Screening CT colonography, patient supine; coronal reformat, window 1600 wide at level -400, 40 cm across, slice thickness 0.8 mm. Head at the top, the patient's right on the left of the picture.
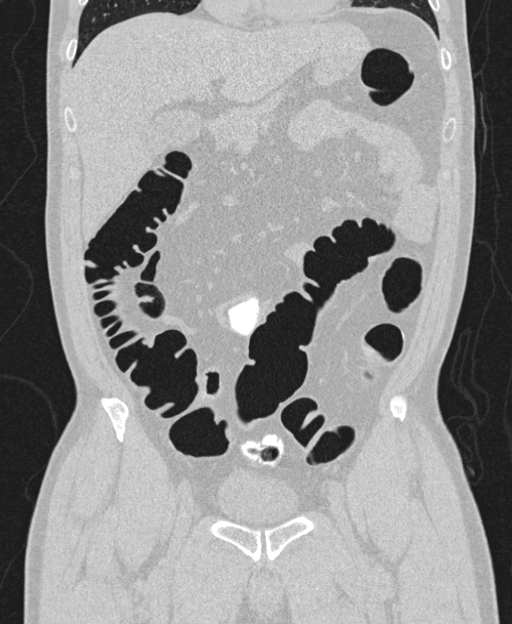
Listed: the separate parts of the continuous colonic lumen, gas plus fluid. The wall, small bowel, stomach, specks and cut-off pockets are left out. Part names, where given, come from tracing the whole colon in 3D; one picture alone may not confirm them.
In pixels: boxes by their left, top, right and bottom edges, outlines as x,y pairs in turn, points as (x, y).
Colon lumen: 15 pieces.
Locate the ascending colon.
On the patient's right, outline (149,171,162,177,165,173,182,183,173,212,163,207,165,219,153,216,157,224,154,229,149,225,144,227,147,234,156,238,152,247,142,251,136,243,132,244,131,248,143,257,140,263,132,266,123,259,124,267,120,264,112,267,117,274,89,283,86,266,98,266,85,258,89,243,132,192,142,191,139,181), 2.9 cm wide, filled with gas; on the patient's right, (l=94, t=291, r=108, b=298), 0.5 cm wide, gas only; on the patient's right, (l=95, t=301, r=114, b=316), 1.1 cm wide, no fluid; on the patient's right, (l=102, t=316, r=116, b=327), 0.6 cm wide, filled with gas; on the patient's right, (l=107, t=322, r=120, b=335), 0.5 cm wide, no fluid; on the patient's right, (l=110, t=332, r=134, b=347), 0.8 cm wide, gas-filled, no fluid; ascending colon near the cecum, on the patient's right, outline (169,330,178,331,185,339,185,343,173,353,175,359,187,349,194,352,197,389,186,408,165,417,162,414,175,403,165,402,156,408,147,406,145,400,151,387,137,384,131,378,138,360,123,371,116,358,120,349,140,339,143,345,152,348,156,336), 3.4 cm wide, no fluid; right colic (hepatic) flexure running into the ascending colon, on the patient's right, (l=164, t=152, r=190, b=177), 1.6 cm wide, no fluid.
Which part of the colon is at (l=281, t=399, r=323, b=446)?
Sigmoid colon, 1.7 cm wide, gas-filled, no fluid.
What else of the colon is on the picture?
Cecum, on the patient's right, (l=170, t=408, r=228, b=456), 3.3 cm wide, gas-filled, no fluid.
Sigmoid colon, on the patient's left, outline (366,218,378,226,384,225,393,235,392,244,387,250,368,255,362,270,337,282,317,308,309,341,297,346,306,356,301,384,273,412,245,421,239,414,236,385,245,366,256,363,249,357,251,336,288,294,296,292,313,302,304,286,320,286,304,272,306,253,316,251,314,243,320,237,335,244,333,231,344,221,355,221,361,227), 4.0 cm wide, gas, with bright residue at its wall.
Sigmoid colon, on the patient's left, outline (342,426,350,427,353,431,353,438,349,445,332,459,319,462,315,461,313,459,312,451,321,436,327,431,337,434,339,427), 1.9 cm wide, filled with gas.
Splenic flexure, on the patient's left, (l=362, t=49, r=413, b=105), 3.2 cm wide, gas-filled, no fluid.
Junction of the sigmoid and descending colon, on the patient's left, (l=365, t=324, r=402, b=359), 2.2 cm wide, no fluid.
Descending colon, on the patient's left, (l=383, t=258, r=420, b=312), 2.9 cm wide, filled with gas.